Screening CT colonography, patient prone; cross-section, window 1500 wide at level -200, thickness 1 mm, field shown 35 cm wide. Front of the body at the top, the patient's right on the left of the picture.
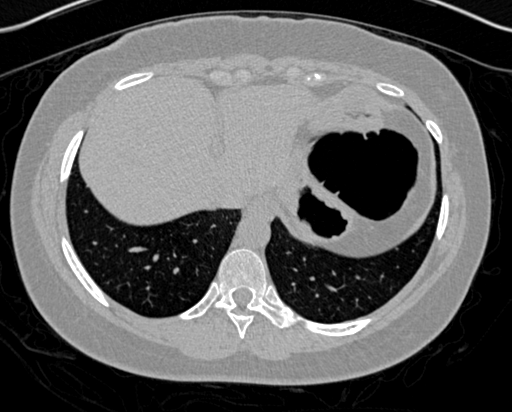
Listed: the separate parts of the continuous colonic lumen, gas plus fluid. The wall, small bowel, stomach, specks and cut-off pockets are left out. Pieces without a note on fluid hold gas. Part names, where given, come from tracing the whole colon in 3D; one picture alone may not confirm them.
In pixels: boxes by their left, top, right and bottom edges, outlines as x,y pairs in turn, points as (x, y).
Height: about 22 cm above the top of the iliac crests. One piece of colon lumen.
1. Colonic loop, on the patient's left: (l=309, t=129, r=417, b=219); 5.1 cm wide.